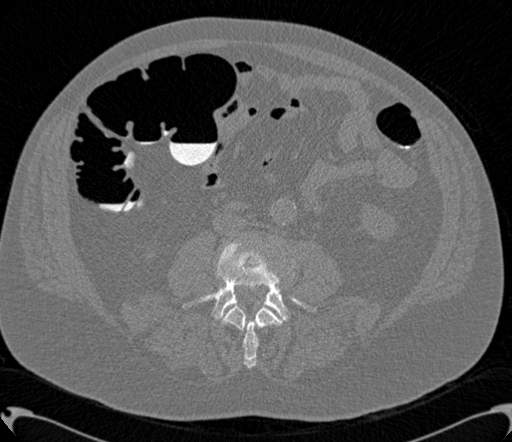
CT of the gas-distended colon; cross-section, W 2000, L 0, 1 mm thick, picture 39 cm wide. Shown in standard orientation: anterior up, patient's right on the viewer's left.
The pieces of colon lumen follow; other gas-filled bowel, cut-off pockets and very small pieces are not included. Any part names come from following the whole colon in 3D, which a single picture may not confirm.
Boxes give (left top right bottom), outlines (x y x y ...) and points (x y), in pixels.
Patient supine: fluid settles along the posterior wall.
Height: about 2 cm above the top of the iliac crests. The open lumen of the colon shows in 3 places.
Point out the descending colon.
On the patient's left, (377 103 419 144), 2.4 cm wide, gas-filled; some tagged residue lies along the wall.
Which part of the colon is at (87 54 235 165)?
Cecum near the ascending colon, 4.4 cm wide, 10% of it is fluid, tagged (910 HU), up to 20 mm deep, fluid at (170 140 215 165).
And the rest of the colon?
Ascending colon near the right colic (hepatic) flexure, on the patient's right, outline (81 113 106 138 120 141 120 145 113 145 110 150 121 151 124 158 110 168 114 172 123 169 125 173 121 181 124 183 129 178 133 185 126 198 131 199 137 190 138 206 129 210 103 208 97 201 80 193 77 182 80 176 77 173 82 170 77 166 85 163 72 158 71 146 74 141 81 143 84 140 75 133), 2.8 cm wide, 10% of it is fluid, contrast-tagged, about 740 HU, up to 11 mm deep, fluid at (98 197 139 210).
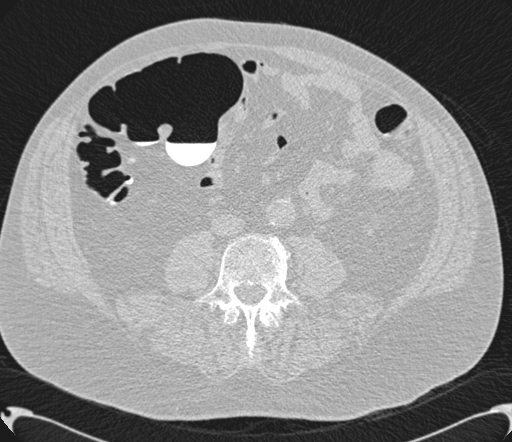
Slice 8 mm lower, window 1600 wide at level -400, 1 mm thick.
4 separate pieces of colon lumen.
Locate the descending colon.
On the patient's left, (376 105 405 132), 1.7 cm wide, filled with gas.
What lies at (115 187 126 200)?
Ascending colon near the right colic (hepatic) flexure, 0.5 cm wide, gas only.
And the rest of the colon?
Ascending colon, on the patient's right, outline (86 126 91 128 96 138 112 140 113 145 106 145 105 152 109 154 116 151 120 160 116 166 103 168 100 171 100 176 104 177 117 171 123 176 129 177 106 196 103 196 87 183 88 171 85 168 90 162 81 159 77 151 80 143 87 144 92 140 90 135 79 135 81 132 86 133 88 131), 1.6 cm wide, gas, with bright residue at its wall.
Cecum near the ascending colon, on the patient's right, outline (199 53 225 56 236 65 242 78 236 101 217 119 215 145 203 161 184 165 170 156 166 143 173 126 167 122 156 128 157 139 132 140 126 123 121 122 118 131 111 130 91 116 89 102 102 88 108 86 114 92 119 80 156 62 176 58 180 64 184 56), 5.3 cm wide, 10% of it is fluid, tagged bright, near 890 HU, up to 20 mm deep, fluid at (166 140 215 165).
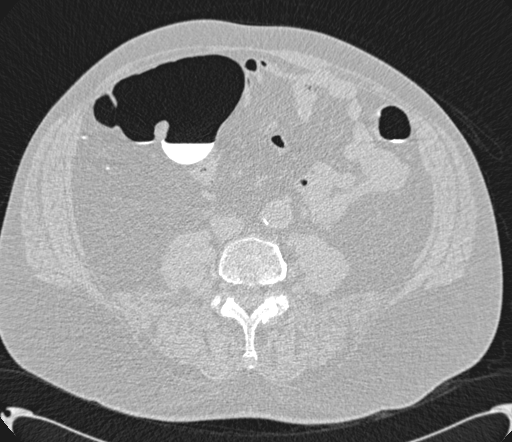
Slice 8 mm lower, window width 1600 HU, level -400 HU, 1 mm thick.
The open lumen of the colon shows in 2 places.
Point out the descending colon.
On the patient's left, (379 106 409 138), 2.1 cm wide, gas, with bright residue at its wall.
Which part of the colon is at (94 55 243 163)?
Cecum near the ascending colon, 5.8 cm wide, fluid fills about 10%, tagged (880 HU), up to 18 mm deep, fluid at (164 140 213 163).